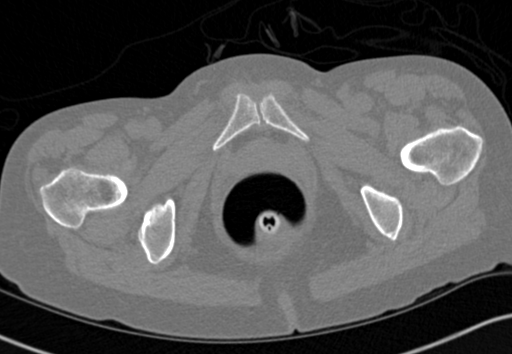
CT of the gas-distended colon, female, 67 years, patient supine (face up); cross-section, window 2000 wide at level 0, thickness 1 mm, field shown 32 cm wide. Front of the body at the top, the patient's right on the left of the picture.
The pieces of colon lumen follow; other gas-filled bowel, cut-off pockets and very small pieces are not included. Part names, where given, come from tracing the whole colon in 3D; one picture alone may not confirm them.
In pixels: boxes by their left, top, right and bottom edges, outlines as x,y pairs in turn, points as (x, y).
Height: about 17 cm below the iliac crests. The open lumen of the colon shows in one place.
Rectum, near the midline, at outline (266,174,282,176,294,184,303,199,302,215,293,221,277,210,263,209,253,222,251,241,238,242,225,226,223,213,226,200,237,184,253,176): 2.2 cm wide, gas-filled; some tagged residue lies along the wall.